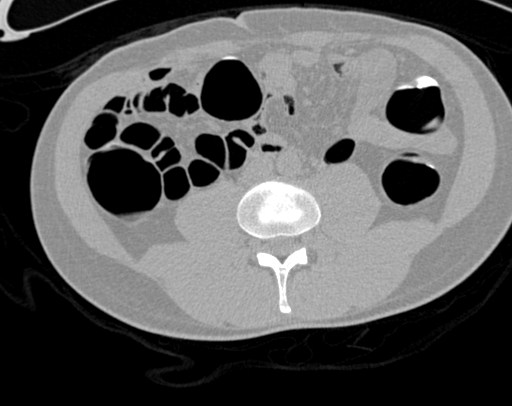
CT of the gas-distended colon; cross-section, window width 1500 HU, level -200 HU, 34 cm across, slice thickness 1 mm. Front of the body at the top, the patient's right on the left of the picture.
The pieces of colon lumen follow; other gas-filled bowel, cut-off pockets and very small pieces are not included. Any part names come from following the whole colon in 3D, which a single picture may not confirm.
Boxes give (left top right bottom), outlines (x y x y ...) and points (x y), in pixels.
Position: prone, as the fluid layers on the front side.
Level: about 3 cm above the top of the iliac crests. 4 separate pieces of colon lumen.
Ascending colon, on the patient's right, at (88 149 160 213): 4.1 cm wide, filled with gas. Transverse colon, on the patient's right, at (201 60 261 119): 3.6 cm wide, filled with gas. Descending colon, on the patient's left, at (382 160 438 204): 2.7 cm wide, filled with gas. Transverse colon, on the patient's left, at (386 77 443 132): 2.9 cm wide, fluid fills about 15%, tagged (1020 HU), up to 9 mm deep, fluid at (398 77 436 90).